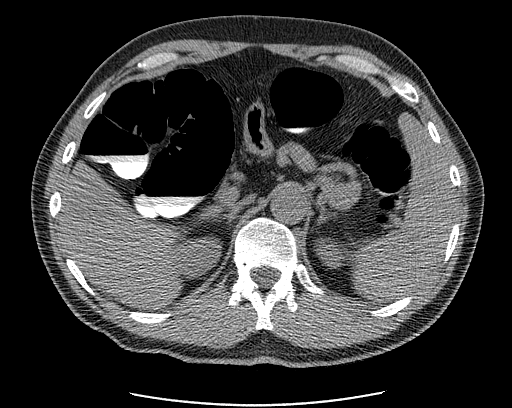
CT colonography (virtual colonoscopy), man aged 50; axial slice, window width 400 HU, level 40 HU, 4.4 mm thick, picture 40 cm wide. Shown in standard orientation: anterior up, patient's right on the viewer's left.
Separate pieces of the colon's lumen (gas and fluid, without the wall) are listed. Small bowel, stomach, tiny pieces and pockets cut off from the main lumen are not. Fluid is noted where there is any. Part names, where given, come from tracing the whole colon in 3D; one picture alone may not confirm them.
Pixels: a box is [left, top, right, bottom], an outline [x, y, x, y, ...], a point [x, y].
Patient supine (face up): fluid settles along the back wall.
The slice lies about 17 cm above the iliac crests. 5 separate pieces of colon lumen.
1. Colonic loop, on the patient's right: outline [99, 115, 124, 135, 137, 138, 143, 144, 147, 159, 139, 176, 126, 179, 116, 174, 108, 164, 87, 161, 81, 157, 85, 133]; 3.1 cm wide; about 40% fluid, tagged (380 HU), up to 23 mm deep, fluid at [81, 151, 147, 179].
2. Colonic loop, on the patient's right: outline [187, 70, 200, 74, 204, 83, 214, 82, 228, 104, 233, 136, 229, 161, 217, 182, 186, 212, 173, 217, 146, 217, 137, 209, 137, 197, 146, 193, 145, 179, 162, 152, 173, 155, 170, 145, 178, 152, 184, 148, 171, 139, 176, 134, 186, 135, 186, 131, 180, 130, 188, 120, 197, 118, 189, 111, 176, 127, 169, 124, 167, 114, 162, 134, 148, 139, 143, 126, 138, 131, 137, 121, 130, 128, 125, 127, 107, 115, 104, 108, 112, 95, 126, 85, 148, 82, 155, 97, 159, 81, 165, 90, 169, 74]; 4.4 cm wide; about 10% fluid, contrast-tagged, about 320 HU, up to 21 mm deep, fluid at [137, 192, 204, 218].
3. Colonic loop, on the patient's left: [271, 70, 341, 124]; 3.9 cm wide.
4. Colonic loop, near the midline: [281, 118, 303, 131]; 0.4 cm wide; fluid fills about 40%, contrast-tagged, about 340 HU, up to 5 mm deep, fluid at [287, 126, 298, 131].
5. Colonic loop, on the patient's left: outline [373, 128, 380, 128, 387, 134, 387, 137, 377, 144, 378, 147, 383, 148, 395, 139, 399, 146, 391, 151, 390, 155, 393, 157, 402, 151, 407, 156, 407, 164, 401, 170, 405, 175, 404, 180, 391, 191, 384, 190, 386, 185, 373, 184, 369, 173, 363, 169, 371, 158, 369, 153, 367, 152, 360, 161, 353, 155, 356, 145, 352, 142, 359, 130, 364, 129, 359, 135, 362, 138]; 2.4 cm wide.